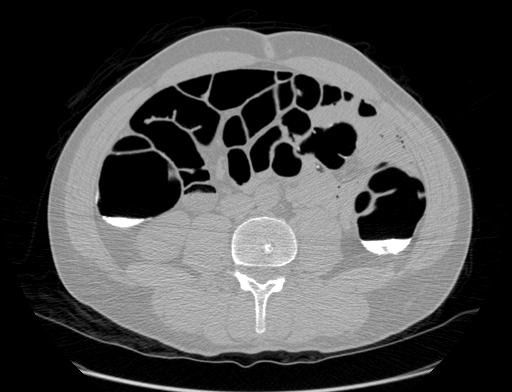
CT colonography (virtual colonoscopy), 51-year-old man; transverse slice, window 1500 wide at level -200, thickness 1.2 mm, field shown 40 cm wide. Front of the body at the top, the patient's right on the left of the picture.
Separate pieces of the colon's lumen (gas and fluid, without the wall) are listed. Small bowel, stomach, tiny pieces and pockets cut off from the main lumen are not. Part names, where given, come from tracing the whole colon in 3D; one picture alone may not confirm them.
In pixels: boxes by their left, top, right and bottom edges, outlines as x,y pairs in turn, points as (x, y).
The fluid lies against the back wall of the bowel, so the patient is supine.
Height: about 2 cm above the top of the iliac crests. 5 separate pieces of colon lumen.
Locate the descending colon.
On the patient's left, (l=358, t=168, r=425, b=253), 3.6 cm wide, 15% of it is fluid, tagged bright, near 1070 HU, up to 14 mm deep, fluid at (l=362, t=236, r=409, b=253).
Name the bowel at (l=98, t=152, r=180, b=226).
Ascending colon, 5.3 cm wide, about 10% fluid, contrast-tagged, about 810 HU, up to 9 mm deep, fluid at (l=103, t=215, r=152, b=226).
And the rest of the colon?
Ascending colon, on the patient's right, (l=114, t=136, r=149, b=150), 1.1 cm wide, gas only.
Sigmoid colon, on the patient's left, outline (341,123,352,128,355,133,355,141,350,154,344,155,339,152,336,154,343,159,343,162,338,167,328,167,313,151,300,152,302,143,312,133,317,132,314,128,325,131), 2.2 cm wide, filled with gas.
Sigmoid-descending junction, on the patient's left, (l=355, t=192, r=369, b=212), 0.9 cm wide, gas-filled, no fluid.